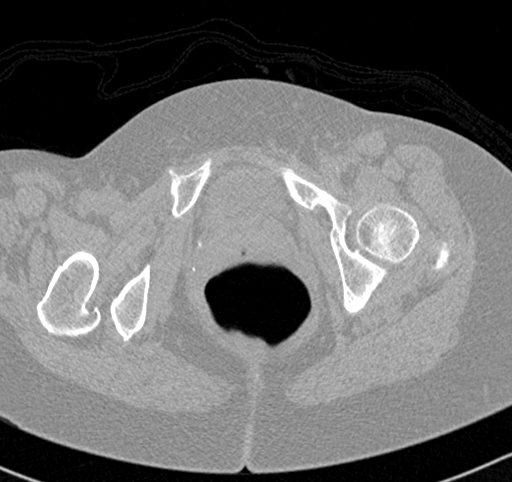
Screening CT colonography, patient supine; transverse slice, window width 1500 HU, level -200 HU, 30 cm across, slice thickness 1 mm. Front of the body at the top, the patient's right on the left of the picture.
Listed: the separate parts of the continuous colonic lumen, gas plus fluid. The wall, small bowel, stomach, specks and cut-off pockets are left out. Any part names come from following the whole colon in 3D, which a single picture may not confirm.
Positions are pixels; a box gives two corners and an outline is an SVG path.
Height: about 15 cm below the iliac crests. One piece of colon lumen.
1. Rectum, near the midline: x1=205 y1=265 x2=309 y2=353; 4.5 cm wide; a trace of fluid.